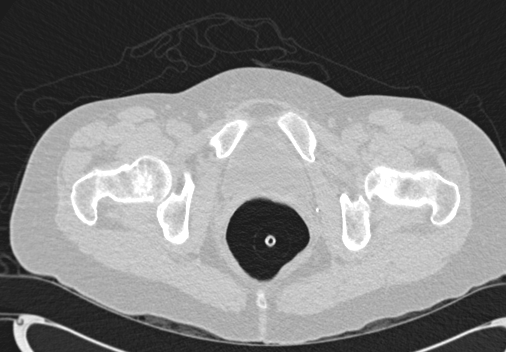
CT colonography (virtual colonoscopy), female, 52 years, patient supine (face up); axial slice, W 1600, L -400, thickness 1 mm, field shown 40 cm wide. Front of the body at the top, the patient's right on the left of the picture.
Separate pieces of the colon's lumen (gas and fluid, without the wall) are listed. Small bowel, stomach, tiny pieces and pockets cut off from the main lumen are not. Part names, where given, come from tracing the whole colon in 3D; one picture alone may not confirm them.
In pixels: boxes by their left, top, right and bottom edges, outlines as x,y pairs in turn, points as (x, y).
Level: about 17 cm below the top of the iliac crests. The open lumen of the colon shows in one place.
1. Rectum, near the midline: (l=226, t=199, r=308, b=279); 5.4 cm wide; filled with gas.
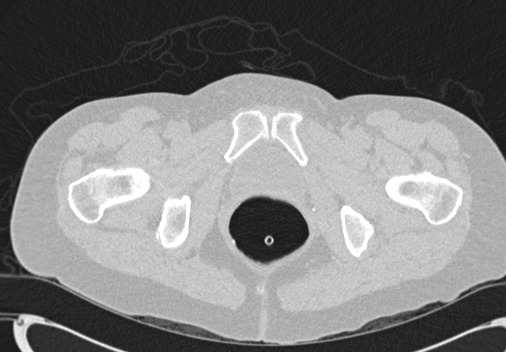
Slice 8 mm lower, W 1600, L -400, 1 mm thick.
One piece of colon lumen.
1. Rectum, near the midline: (l=229, t=198, r=308, b=261); 4.7 cm wide; gas only.
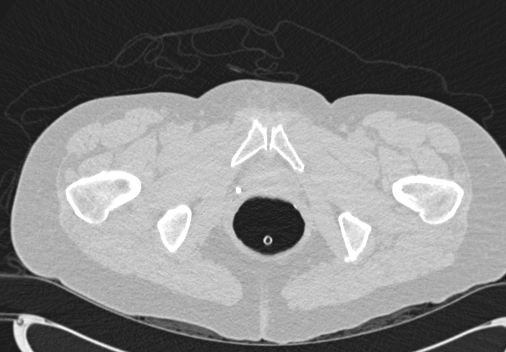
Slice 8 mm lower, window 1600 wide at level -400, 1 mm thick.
Colon lumen: one piece.
1. Rectum, near the midline: (l=233, t=198, r=304, b=253); 4.2 cm wide; filled with gas.